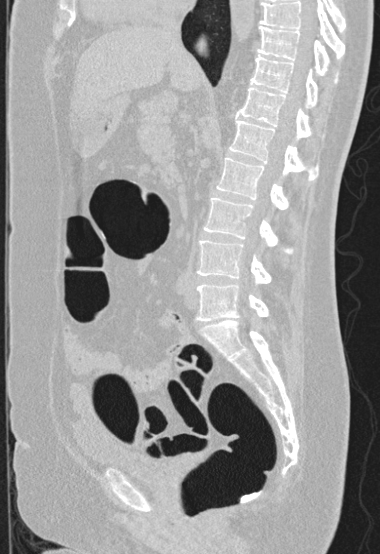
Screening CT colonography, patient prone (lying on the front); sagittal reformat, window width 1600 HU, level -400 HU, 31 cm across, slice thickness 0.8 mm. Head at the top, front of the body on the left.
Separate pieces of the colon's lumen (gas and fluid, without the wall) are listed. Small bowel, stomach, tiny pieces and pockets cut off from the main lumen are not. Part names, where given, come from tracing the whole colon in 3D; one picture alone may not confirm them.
Pixels: a box is [left, top, right, bottom], an outline [x, y, x, y, ...], a point [x, y].
The plane lies in the midline. Colon lumen: 5 pieces.
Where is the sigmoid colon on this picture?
[65, 270, 108, 321], 3.4 cm wide, filled with gas; [66, 216, 103, 266], 2.5 cm wide, no fluid; [93, 375, 138, 442], 3.3 cm wide, gas-filled, no fluid.
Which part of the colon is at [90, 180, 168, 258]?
Transverse colon, 4.5 cm wide, filled with gas.
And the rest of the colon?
Rectum near the sigmoid colon, outline [223, 383, 238, 387, 264, 416, 274, 439, 274, 462, 270, 469, 262, 471, 264, 482, 253, 492, 261, 495, 244, 503, 207, 507, 189, 515, 183, 503, 182, 483, 216, 452, 232, 453, 229, 443, 240, 437, 237, 433, 220, 432, 209, 416, 211, 394], 4.2 cm wide, under 5% fluid, contrast-tagged, about 1130 HU, up to 20 mm deep, fluid at [238, 493, 261, 503].